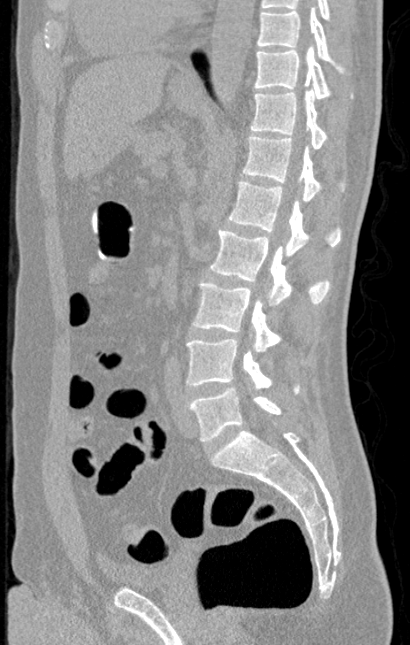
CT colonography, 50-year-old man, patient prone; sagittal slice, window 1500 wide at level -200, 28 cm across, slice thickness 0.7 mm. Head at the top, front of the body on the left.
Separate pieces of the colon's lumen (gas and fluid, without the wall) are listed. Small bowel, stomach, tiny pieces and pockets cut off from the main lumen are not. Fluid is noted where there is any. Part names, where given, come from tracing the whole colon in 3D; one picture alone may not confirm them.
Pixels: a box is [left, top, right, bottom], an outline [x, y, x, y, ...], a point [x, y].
The plane lies 1 cm left of the midline. Colon lumen: 6 pieces.
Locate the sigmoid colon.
Outline [149, 531, 155, 531, 158, 533, 162, 539, 164, 547, 162, 553, 165, 555, 161, 559, 151, 562, 144, 562, 133, 557, 128, 551, 128, 547, 131, 545, 135, 548], 1.7 cm wide; [172, 489, 204, 537], 2.2 cm wide.
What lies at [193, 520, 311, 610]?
Rectum, 5.4 cm wide, a trace of fluid.
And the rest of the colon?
Transverse colon, [92, 201, 131, 255], 2.4 cm wide, 10% of it is fluid, contrast-tagged, about 660 HU, up to 5 mm deep, fluid at [92, 209, 98, 231].
Rectosigmoid region, [212, 490, 252, 526], 2.3 cm wide.
Rectosigmoid region, [256, 506, 272, 519], 0.7 cm wide.